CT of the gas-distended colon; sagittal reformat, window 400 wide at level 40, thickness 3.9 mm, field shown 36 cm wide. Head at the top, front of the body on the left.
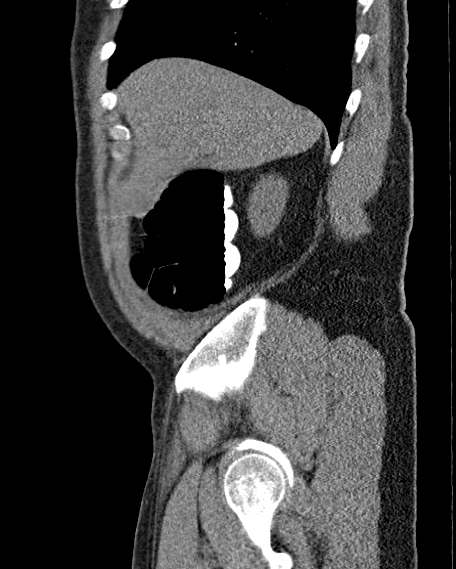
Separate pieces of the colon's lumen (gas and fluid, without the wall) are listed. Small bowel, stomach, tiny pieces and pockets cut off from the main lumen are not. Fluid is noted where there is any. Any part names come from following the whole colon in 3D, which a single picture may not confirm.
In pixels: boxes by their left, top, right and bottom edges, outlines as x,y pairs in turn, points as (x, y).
Position: supine (lying on the back), as the fluid layers on the back side.
The plane lies 10 cm right of the midline. 2 separate pieces of colon lumen.
Loop of colon at (l=133, t=258, r=150, b=283): 1.2 cm wide. Loop of colon at (l=144, t=172, r=239, b=308): 5.6 cm wide, 10% of it is fluid, contrast-tagged, about 530 HU, up to 15 mm deep, fluid at (l=221, t=185, r=239, b=290).